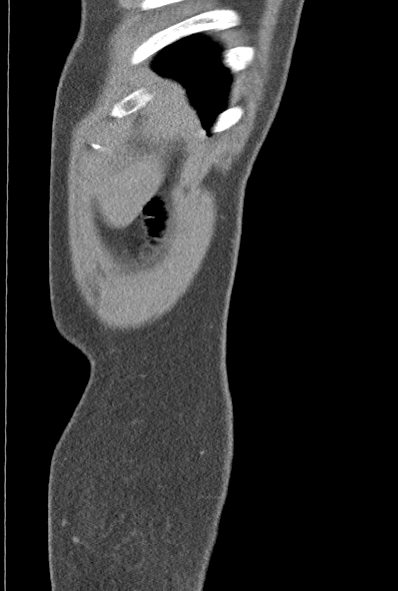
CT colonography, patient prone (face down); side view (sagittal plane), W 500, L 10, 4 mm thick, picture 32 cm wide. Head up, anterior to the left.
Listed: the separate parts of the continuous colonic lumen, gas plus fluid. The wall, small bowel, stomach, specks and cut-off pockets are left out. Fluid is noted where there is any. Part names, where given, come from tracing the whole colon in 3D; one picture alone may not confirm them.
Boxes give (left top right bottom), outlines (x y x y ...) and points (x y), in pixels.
The plane lies 16 cm right of the midline. One piece of colon lumen.
Ascending colon near the hepatic flexure at (145 204 159 214): 0.8 cm wide.